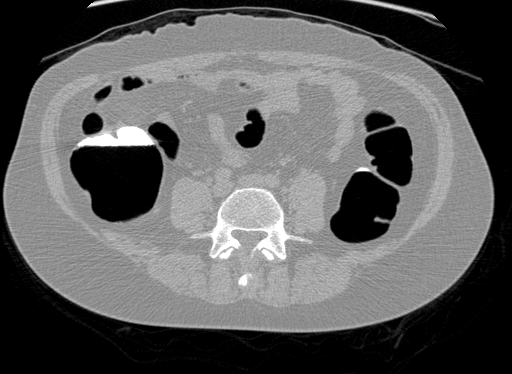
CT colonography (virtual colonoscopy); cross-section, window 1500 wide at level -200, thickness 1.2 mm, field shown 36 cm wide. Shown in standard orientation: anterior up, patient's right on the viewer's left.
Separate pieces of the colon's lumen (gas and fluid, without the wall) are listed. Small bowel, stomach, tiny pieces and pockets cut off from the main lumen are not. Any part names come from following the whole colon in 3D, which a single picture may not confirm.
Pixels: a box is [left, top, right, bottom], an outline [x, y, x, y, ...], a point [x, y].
The fluid lies against the front wall of the bowel, so the patient is prone (face down).
The slice lies at the top of the iliac crests. Colon lumen: 4 pieces.
1. Cecum, on the patient's right: [71, 126, 162, 221]; 5.3 cm wide; 15% of it is fluid, tagged (1330 HU), up to 16 mm deep, fluid at [78, 126, 152, 148].
2. Descending colon near the sigmoid colon, on the patient's left: [331, 172, 398, 242]; 3.1 cm wide; gas, with bright residue at its wall.
3. Junction of the sigmoid and descending colon, on the patient's left: [365, 128, 411, 184]; 2.7 cm wide; filled with gas.
4. Junction of the sigmoid and descending colon, on the patient's left: [366, 113, 393, 130]; 1.1 cm wide; gas-filled, no fluid.